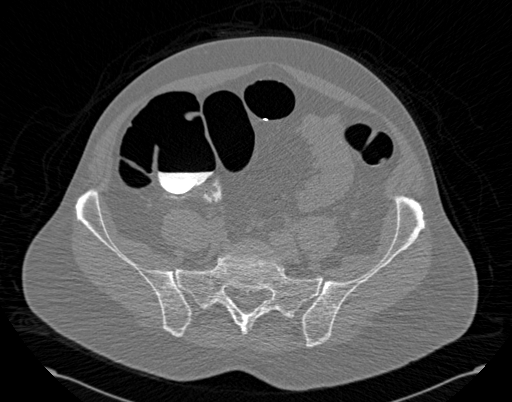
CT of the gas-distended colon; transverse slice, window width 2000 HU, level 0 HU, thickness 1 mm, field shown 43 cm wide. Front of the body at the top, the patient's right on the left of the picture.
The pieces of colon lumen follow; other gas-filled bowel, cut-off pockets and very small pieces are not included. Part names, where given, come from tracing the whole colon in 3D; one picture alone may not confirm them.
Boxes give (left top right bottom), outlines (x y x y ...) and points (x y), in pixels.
Position: supine (face up), as the fluid layers on the posterior side.
Height: about 4 cm below the iliac crests. The open lumen of the colon shows in 5 places.
Upper cecum or lowest ascending colon, on the patient's right, at outline (121 160 130 167 141 172 150 181 145 185 139 187 127 184 122 178 119 171): 1.4 cm wide, no fluid. Cecum, on the patient's right, at outline (169 92 187 92 195 97 199 109 186 111 183 117 187 121 200 117 214 159 214 168 201 183 176 194 160 183 160 148 156 143 150 172 120 154 133 119 152 99): 4.5 cm wide, about 15% fluid, tagged bright, near 1510 HU, up to 20 mm deep, fluid at (158 171 211 194). Sigmoid colon, near the midline, at (203 91 253 171): 3.5 cm wide, filled with gas. Sigmoid colon, near the midline, at (244 81 294 118): 3.1 cm wide, gas-filled, no fluid. Sigmoid-descending junction, on the patient's left, at outline (356 124 365 125 370 129 362 147 362 151 381 132 391 141 392 150 390 155 388 157 381 157 377 163 368 163 363 158 362 151 353 147 345 135 348 128): 1.7 cm wide, gas-filled, no fluid.